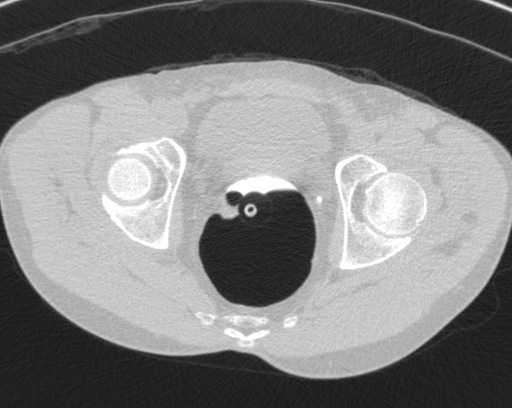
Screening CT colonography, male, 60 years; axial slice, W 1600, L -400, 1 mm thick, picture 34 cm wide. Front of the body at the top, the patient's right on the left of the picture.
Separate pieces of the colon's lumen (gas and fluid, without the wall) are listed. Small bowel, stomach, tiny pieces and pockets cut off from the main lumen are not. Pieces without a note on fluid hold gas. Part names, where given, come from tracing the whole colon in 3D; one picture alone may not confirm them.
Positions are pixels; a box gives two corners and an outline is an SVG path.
The fluid lies against the front wall of the bowel, so the patient is prone.
Height: about 14 cm below the top of the iliac crests. Colon lumen: one piece.
1. Rectum, near the midline: x1=200 y1=175 x2=314 y2=305; 6.2 cm wide; about 10% fluid, tagged (570 HU), up to 17 mm deep, fluid at x1=228 y1=175 x2=298 y2=200.